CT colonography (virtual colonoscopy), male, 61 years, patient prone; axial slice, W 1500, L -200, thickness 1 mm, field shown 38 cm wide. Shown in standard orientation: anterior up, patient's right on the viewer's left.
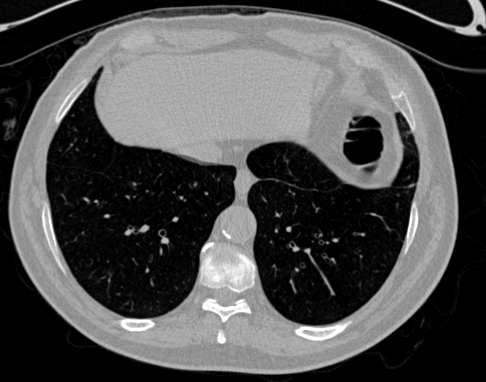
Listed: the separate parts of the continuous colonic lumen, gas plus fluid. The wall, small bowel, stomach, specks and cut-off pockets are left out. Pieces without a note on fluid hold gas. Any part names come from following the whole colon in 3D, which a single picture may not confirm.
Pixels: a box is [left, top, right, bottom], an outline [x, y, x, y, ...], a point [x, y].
The slice lies about 21 cm above the iliac crests. One piece of colon lumen.
| Part | Side | Place | Width |
| --- | --- | --- | --- |
| left colic (splenic) flexure | on the patient's left | [344, 117, 382, 163] | 2.2 cm |